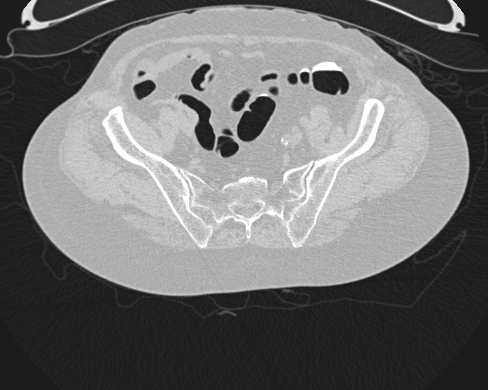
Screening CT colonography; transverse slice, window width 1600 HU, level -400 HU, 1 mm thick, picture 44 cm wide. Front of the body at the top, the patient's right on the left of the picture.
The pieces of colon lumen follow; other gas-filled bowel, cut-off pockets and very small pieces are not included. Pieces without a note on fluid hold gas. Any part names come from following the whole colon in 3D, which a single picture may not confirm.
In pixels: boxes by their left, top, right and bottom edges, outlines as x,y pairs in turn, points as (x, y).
Position: prone (lying on the front), as the fluid layers on the front side.
Level: about 6 cm below the iliac crests. Colon lumen: 3 pieces.
Sigmoid colon, near the midline, at outline (259,97,267,97,272,100,274,103,273,110,260,132,254,138,244,140,238,135,238,124,243,114,246,111,250,112,252,110,250,105): 2.1 cm wide. Sigmoid colon, on the patient's left, at (l=288, t=74, r=296, b=83): 0.7 cm wide. Sigmoid colon, on the patient's left, at (l=301, t=63, r=347, b=93): 2.6 cm wide, 20% of it is fluid, tagged bright, near 1040 HU, up to 9 mm deep, fluid at (l=307, t=63, r=340, b=72).